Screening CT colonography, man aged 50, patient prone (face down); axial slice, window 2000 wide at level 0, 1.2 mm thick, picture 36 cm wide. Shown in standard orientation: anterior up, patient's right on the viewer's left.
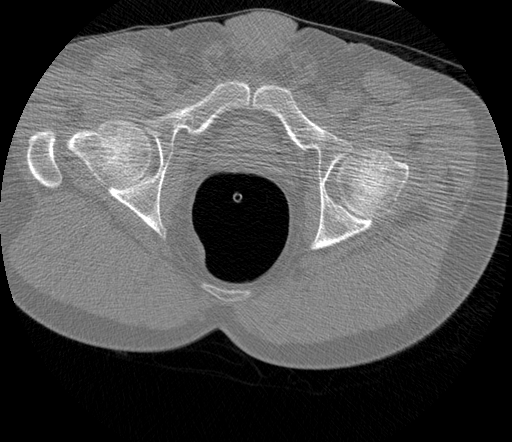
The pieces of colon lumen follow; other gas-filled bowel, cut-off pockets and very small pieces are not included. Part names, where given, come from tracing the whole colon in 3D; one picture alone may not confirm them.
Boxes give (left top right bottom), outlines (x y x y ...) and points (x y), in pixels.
The slice lies about 15 cm below the top of the iliac crests. One piece of colon lumen.
| Part | Side | Place | Width | Content |
| --- | --- | --- | --- | --- |
| rectum | near the midline | (192 174 288 281) | 6.3 cm | filled with gas |